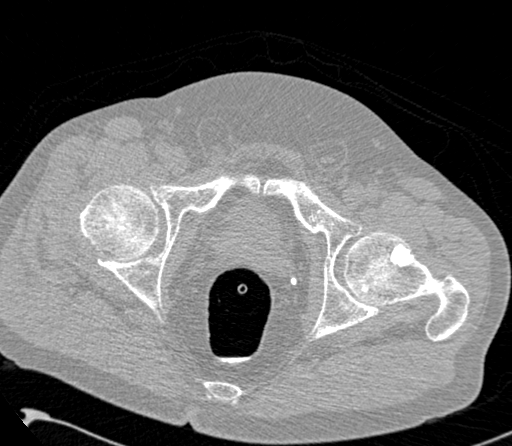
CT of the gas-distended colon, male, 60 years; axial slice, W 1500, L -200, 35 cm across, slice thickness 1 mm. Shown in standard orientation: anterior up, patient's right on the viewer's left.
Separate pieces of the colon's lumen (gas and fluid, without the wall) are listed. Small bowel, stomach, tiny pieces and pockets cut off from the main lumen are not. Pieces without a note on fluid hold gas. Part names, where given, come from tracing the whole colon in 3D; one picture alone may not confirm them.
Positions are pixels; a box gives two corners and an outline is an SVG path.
Position: supine (lying on the back), as the fluid layers on the back side.
Level: about 15 cm below the iliac crests. The open lumen of the colon shows in one place.
1. Rectum, near the midline: x1=209 y1=269 x2=269 y2=362; 4.1 cm wide; fluid fills about 5%, tagged bright, near 620 HU, up to 5 mm deep, fluid at x1=218 y1=355 x2=249 y2=362.